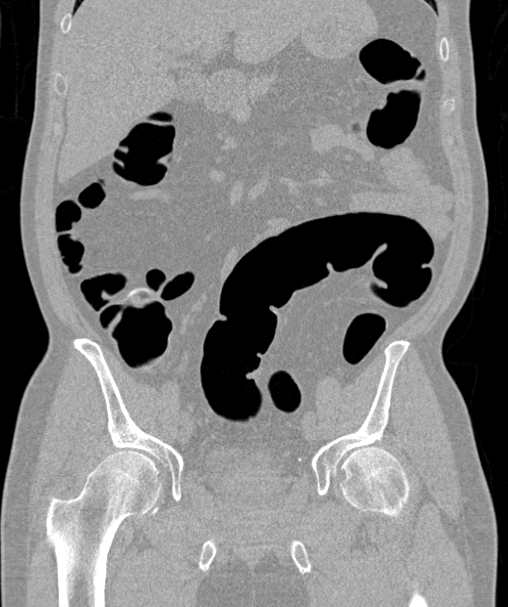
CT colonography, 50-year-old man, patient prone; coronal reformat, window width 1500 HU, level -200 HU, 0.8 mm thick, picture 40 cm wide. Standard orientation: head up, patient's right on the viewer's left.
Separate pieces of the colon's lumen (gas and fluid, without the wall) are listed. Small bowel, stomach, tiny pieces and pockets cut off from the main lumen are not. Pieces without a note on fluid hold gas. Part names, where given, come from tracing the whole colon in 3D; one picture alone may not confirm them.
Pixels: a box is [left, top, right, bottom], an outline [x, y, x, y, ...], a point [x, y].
9 separate pieces of colon lumen.
Cecum, on the patient's right, at outline [113, 305, 119, 305, 120, 308, 107, 323, 106, 327, 103, 327, 100, 319, 101, 314, 105, 309]: 0.9 cm wide. Cecum, on the patient's right, at [113, 302, 171, 365]: 3.9 cm wide. Transverse colon running into the right colic (hepatic) flexure, on the patient's right, at [114, 123, 174, 184]: 3.0 cm wide. Right colic (hepatic) flexure, on the patient's right, at [151, 113, 170, 120]: 0.6 cm wide. Sigmoid colon near the rectum, across the midline, at outline [358, 213, 405, 217, 426, 232, 433, 250, 428, 262, 420, 264, 422, 269, 430, 270, 425, 289, 401, 306, 375, 292, 374, 287, 388, 288, 373, 269, 375, 259, 388, 247, 385, 242, 359, 266, 336, 270, 327, 261, 325, 276, 294, 290, 279, 307, 268, 306, 276, 316, 273, 337, 263, 353, 256, 352, 259, 361, 255, 369, 244, 375, 253, 380, 260, 395, 254, 415, 232, 419, 218, 414, 205, 394, 201, 366, 209, 330, 217, 320, 227, 319, 220, 311, 221, 294, 237, 263, 265, 240, 292, 227]: 4.7 cm wide. Sigmoid colon, near the midline, at [269, 372, 299, 410]: 2.1 cm wide. Sigmoid-descending junction, on the patient's left, at outline [369, 313, 383, 318, 384, 330, 367, 352, 358, 361, 352, 363, 346, 359, 343, 350, 347, 331, 357, 316]: 2.4 cm wide. Splenic flexure, on the patient's left, at [360, 39, 419, 83]: 3.1 cm wide. Splenic flexure running into the transverse colon, on the patient's left, at [367, 91, 419, 147]: 2.9 cm wide.